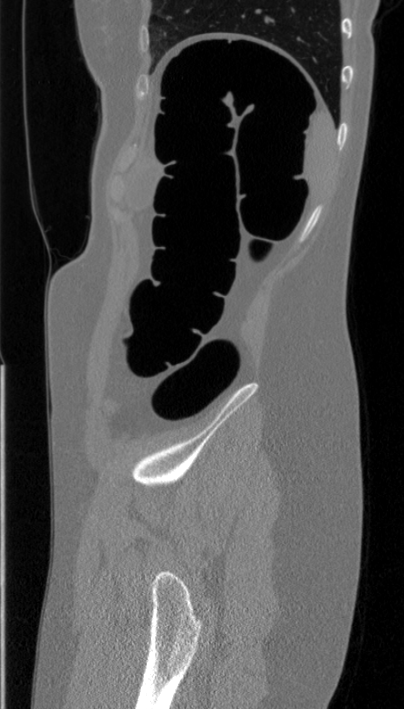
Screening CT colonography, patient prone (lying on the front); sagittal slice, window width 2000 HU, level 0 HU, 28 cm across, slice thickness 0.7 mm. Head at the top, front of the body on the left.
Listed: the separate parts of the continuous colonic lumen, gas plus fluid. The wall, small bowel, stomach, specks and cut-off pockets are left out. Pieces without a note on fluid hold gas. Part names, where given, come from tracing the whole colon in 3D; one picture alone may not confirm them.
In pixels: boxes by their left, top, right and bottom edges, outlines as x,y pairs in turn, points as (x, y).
The plane lies 11 cm left of the midline. 3 separate pieces of colon lumen.
Colon at outline (211,40,259,44,287,59,310,86,315,105,302,131,301,172,292,175,305,182,307,192,285,237,254,235,245,227,240,206,247,195,240,192,236,148,240,125,255,105,238,114,228,90,220,100,230,114,225,125,234,131,223,152,234,166,239,240,235,256,228,258,234,277,225,294,211,292,223,299,221,313,206,332,190,329,200,339,189,356,165,361,166,368,153,375,138,375,130,367,126,340,134,332,131,298,145,280,161,284,152,264,156,250,166,247,155,244,153,222,166,214,154,203,162,178,174,178,166,167,177,162,163,163,156,154,156,121,165,114,162,79,184,49): 5.3 cm wide. Colon at outline (215,340,226,341,235,348,238,367,234,377,203,408,189,416,175,419,161,416,153,405,153,396,159,386,191,362,200,349): 3.1 cm wide. Colon at (l=250, t=240, r=270, b=258): 1.1 cm wide.